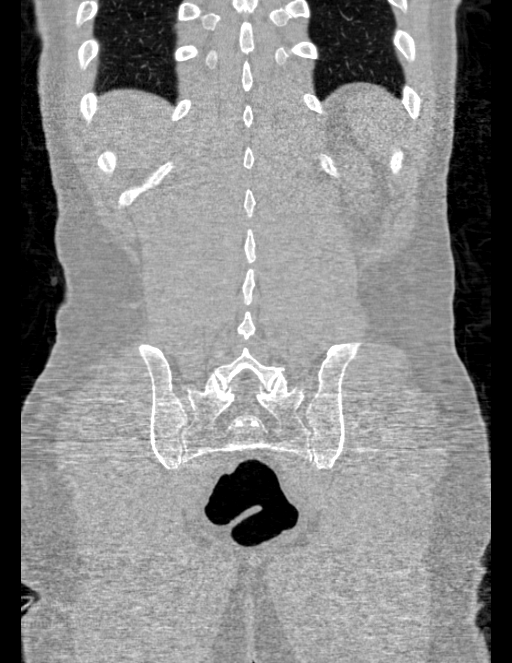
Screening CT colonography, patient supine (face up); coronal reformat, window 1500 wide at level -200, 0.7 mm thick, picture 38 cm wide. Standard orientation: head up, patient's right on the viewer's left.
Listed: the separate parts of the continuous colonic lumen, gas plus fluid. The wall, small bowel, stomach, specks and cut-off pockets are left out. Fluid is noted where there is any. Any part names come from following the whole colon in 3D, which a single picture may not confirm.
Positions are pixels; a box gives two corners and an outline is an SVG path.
Colon lumen: one piece.
Rectum, near the midline, at outline M255 460L273 472L297 516L292 527L246 545L235 540L232 531L261 511L260 504L245 508L226 523L213 522L205 508L223 475L234 473L241 463Z: 3.1 cm wide.